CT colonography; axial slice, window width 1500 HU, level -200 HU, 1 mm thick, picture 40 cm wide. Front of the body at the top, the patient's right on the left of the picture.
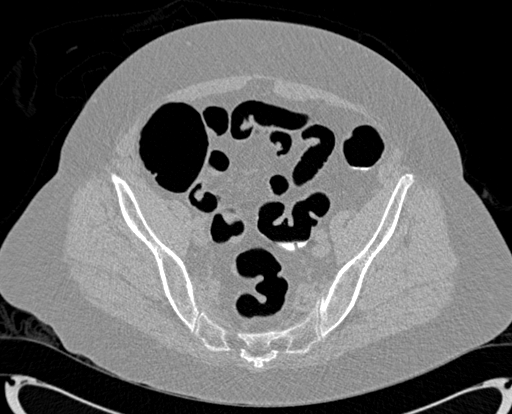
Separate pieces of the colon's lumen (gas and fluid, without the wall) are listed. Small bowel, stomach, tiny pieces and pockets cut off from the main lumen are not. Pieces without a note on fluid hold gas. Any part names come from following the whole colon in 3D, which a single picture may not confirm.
In pixels: boxes by their left, top, right and bottom edges, outlines as x,y pairs in turn, points as (x, y).
Position: supine (lying on the back), as the fluid layers on the back side.
Height: about 8 cm below the top of the iliac crests. Colon lumen: 5 pieces.
1. Cecum, on the patient's right: (l=140, t=103, r=207, b=191); 5.2 cm wide.
2. Sigmoid colon, near the midline: outline (218,214,221,216,227,225,232,225,236,222,241,222,242,231,237,234,232,234,225,240,214,240,211,233,211,228,214,217); 1.4 cm wide.
3. Sigmoid colon near the rectum, near the midline: outline (255,249,264,250,274,258,280,266,276,276,282,278,287,285,279,309,265,315,247,316,237,308,237,301,241,296,250,295,260,304,264,304,267,300,267,297,256,289,256,286,264,280,264,276,261,273,254,276,243,275,237,267,239,255); 2.0 cm wide.
4. Sigmoid colon, on the patient's left: outline (316,193,327,198,328,208,319,216,312,210,307,211,309,217,316,223,310,226,309,235,303,246,287,249,259,229,259,212,264,205,277,202,282,204,281,214,271,224,278,226,286,219,286,224,292,227,294,206); 1.8 cm wide; fluid fills about 10%, contrast-tagged, about 560 HU, up to 9 mm deep, fluid at (l=277, t=239, r=306, b=249).
5. Sigmoid colon, on the patient's left: (l=344, t=126, r=383, b=166); 2.6 cm wide; gas-filled; some tagged residue lies along the wall.
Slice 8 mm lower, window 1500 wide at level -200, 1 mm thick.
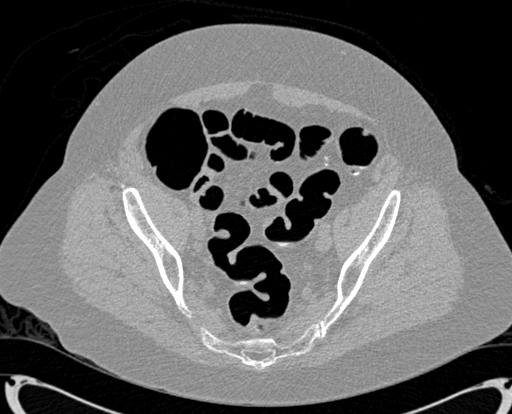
4 separate pieces of colon lumen.
1. Cecum, on the patient's right: (l=146, t=108, r=207, b=189); 4.5 cm wide.
2. Sigmoid colon near the rectum, near the midline: outline (226,213,241,216,249,228,243,241,226,253,230,265,235,264,241,250,255,246,265,248,280,263,279,273,289,282,287,302,280,315,259,316,252,312,245,324,234,318,229,302,235,294,250,291,263,302,267,302,270,295,254,287,267,277,265,271,251,278,236,279,215,263,208,244,213,238,226,240,231,236,226,228,214,228,217,216); 2.2 cm wide.
3. Sigmoid colon, on the patient's left: outline (323,170,336,173,339,181,333,193,326,190,322,192,323,197,330,201,329,207,322,216,312,220,313,225,305,235,292,240,289,246,279,246,267,236,266,229,277,217,282,219,287,231,291,229,292,222,286,214,287,204,294,199,302,202,304,198,300,193,302,184,310,176); 1.9 cm wide; fluid fills about 5%, up to 5 mm deep, fluid at (l=275, t=240, r=292, b=246).
4. Sigmoid colon, on the patient's left: (l=340, t=128, r=376, b=164); 2.3 cm wide.
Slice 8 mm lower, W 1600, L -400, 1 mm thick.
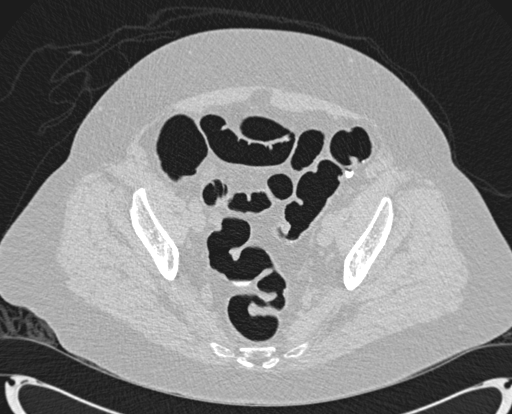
Colon lumen: 6 pieces.
1. Cecum, on the patient's right: (l=157, t=115, r=206, b=179); 3.7 cm wide.
2. Sigmoid colon, near the midline: outline (224,219,242,220,249,227,247,239,227,251,232,260,237,261,246,248,261,249,268,256,271,266,263,268,250,279,229,278,212,267,207,242,212,233,222,229); 2.1 cm wide; gas, with bright residue at its wall.
3. Rectosigmoid region, near the midline: outline (235,296,256,296,262,300,264,305,251,300,246,310,251,317,269,316,275,318,276,327,272,335,265,339,251,339,236,328,230,319,228,311,230,300); 1.8 cm wide.
4. Sigmoid colon near the rectum, near the midline: outline (273,272,278,274,284,282,284,287,281,291,283,297,283,305,280,308,270,303,278,296,276,291,262,290,258,286,259,281); 1.3 cm wide.
5. Sigmoid colon, on the patient's left: outline (325,160,340,169,341,174,336,176,338,184,307,227,297,237,288,238,286,237,291,224,285,217,286,206,292,202,299,206,304,203,297,196,298,183,307,172,316,173,320,162); 2.4 cm wide.
6. Sigmoid colon, on the patient's left: (l=330, t=127, r=370, b=164); 2.0 cm wide.